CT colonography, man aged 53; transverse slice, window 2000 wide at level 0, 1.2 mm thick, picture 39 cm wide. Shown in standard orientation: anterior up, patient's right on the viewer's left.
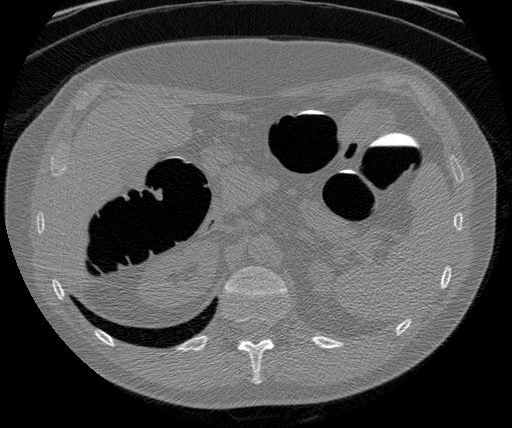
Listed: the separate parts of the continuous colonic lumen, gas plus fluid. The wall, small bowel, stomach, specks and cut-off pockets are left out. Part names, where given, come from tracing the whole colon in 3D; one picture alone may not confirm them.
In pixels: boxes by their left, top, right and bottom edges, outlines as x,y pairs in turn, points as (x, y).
Position: prone, as the fluid layers on the front side.
Height: about 14 cm above the top of the iliac crests. Colon lumen: 4 pieces.
Colon, on the patient's right, at outline (169,159,191,164,203,174,206,183,202,186,209,189,210,199,201,222,186,239,174,240,172,246,157,253,148,249,147,257,138,263,132,263,125,254,127,263,117,262,115,270,103,271,87,251,91,220,94,215,99,218,99,211,118,197,128,201,131,190,141,198,145,190,161,201,163,189,149,187,147,174,157,163): 4.2 cm wide, gas-filled; some tagged residue lies along the wall. Colon, on the patient's left, at (l=269, t=110, r=337, b=172): 4.3 cm wide, a little fluid, tagged (1340 HU), up to 5 mm deep, fluid at (l=301, t=110, r=322, b=115). Colon, on the patient's left, at (l=323, t=174, r=373, b=220): 3.1 cm wide, gas-filled; some tagged residue lies along the wall. Colon, on the patient's left, at (l=361, t=133, r=419, b=188): 3.1 cm wide, 25% of it is fluid, contrast-tagged, about 1020 HU, up to 12 mm deep, fluid at (l=370, t=133, r=417, b=148).